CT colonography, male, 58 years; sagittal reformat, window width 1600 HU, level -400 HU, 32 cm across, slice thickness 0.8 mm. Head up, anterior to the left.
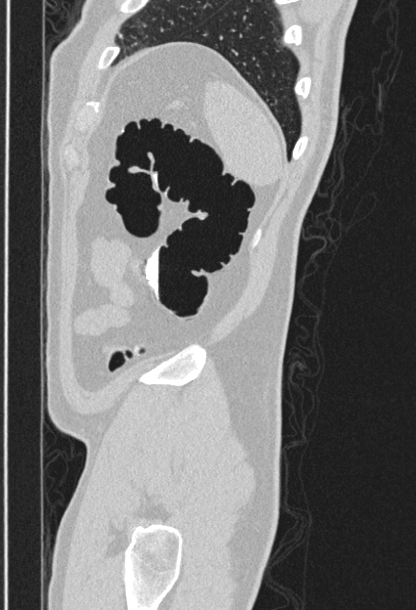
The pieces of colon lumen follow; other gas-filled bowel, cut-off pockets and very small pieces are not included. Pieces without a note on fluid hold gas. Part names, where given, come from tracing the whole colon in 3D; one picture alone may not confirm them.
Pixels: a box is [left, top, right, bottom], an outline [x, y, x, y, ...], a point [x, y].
The fluid lies against the anterior wall of the bowel, so the patient is prone (face down).
The plane lies 12 cm left of the midline. 2 separate pieces of colon lumen.
1. Stretch from the descending colon to the transverse colon: outline [154, 119, 161, 129, 171, 125, 190, 143, 196, 139, 210, 147, 222, 164, 220, 174, 233, 177, 230, 185, 242, 181, 253, 193, 237, 251, 220, 261, 220, 268, 190, 270, 206, 279, 206, 293, 193, 314, 179, 315, 157, 299, 145, 269, 157, 248, 169, 246, 169, 235, 189, 219, 204, 220, 208, 212, 190, 211, 183, 197, 170, 199, 169, 185, 160, 189, 150, 150, 149, 169, 126, 170, 149, 175, 159, 194, 155, 230, 144, 236, 130, 232, 118, 206, 106, 198, 116, 186, 110, 172, 121, 164, 118, 137, 129, 123, 139, 130, 141, 120]; 4.3 cm wide; under 5% fluid, tagged (910 HU), up to 12 mm deep, fluid at [145, 248, 160, 299].
2. Junction of the sigmoid and descending colon: [109, 352, 124, 371]; 0.9 cm wide.